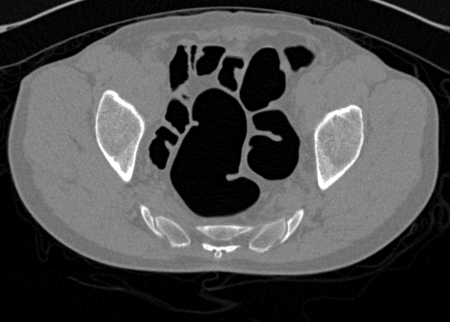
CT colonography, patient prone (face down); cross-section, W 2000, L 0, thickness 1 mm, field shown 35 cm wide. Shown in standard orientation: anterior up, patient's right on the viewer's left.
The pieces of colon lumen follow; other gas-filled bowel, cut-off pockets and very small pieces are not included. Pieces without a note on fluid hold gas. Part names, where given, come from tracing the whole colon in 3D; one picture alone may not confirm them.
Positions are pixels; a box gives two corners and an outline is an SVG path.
The slice lies about 10 cm below the iliac crests. 4 separate pieces of colon lumen.
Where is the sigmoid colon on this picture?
On the patient's left, x1=240 y1=48 x2=284 y2=110, 3.1 cm wide; on the patient's left, x1=248 y1=111 x2=298 y2=179, 3.0 cm wide; on the patient's left, x1=285 y1=47 x2=312 y2=69, 1.5 cm wide.
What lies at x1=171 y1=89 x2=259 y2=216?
Rectum near the sigmoid colon, 4.4 cm wide.
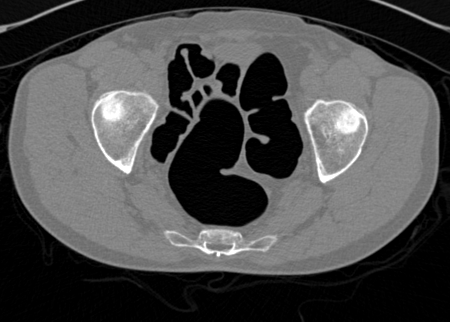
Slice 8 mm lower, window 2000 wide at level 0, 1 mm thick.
The open lumen of the colon shows in 2 places.
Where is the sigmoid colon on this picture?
On the patient's left, outline M266 53L278 60L286 81L284 93L272 95L271 100L286 101L290 120L302 144L294 168L285 177L256 171L246 156L249 139L255 138L263 145L270 140L268 135L253 131L249 123V115L260 109L245 110L240 103L241 87L250 65Z, 3.0 cm wide.
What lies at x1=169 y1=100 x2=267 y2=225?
Rectum near the sigmoid colon, 4.1 cm wide.
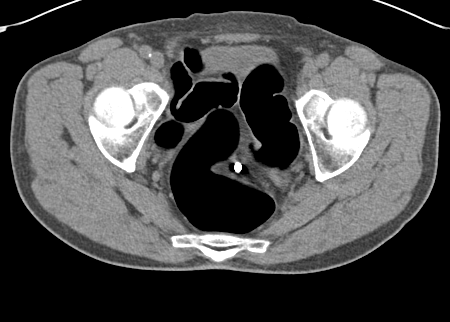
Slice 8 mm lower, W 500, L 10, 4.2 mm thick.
2 separate pieces of colon lumen.
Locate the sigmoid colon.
On the patient's left, outline M263 67L271 69L279 77L280 89L272 92L271 97L280 96L285 100L290 114L287 122L296 131V151L286 162H271L261 155L263 144L241 106L245 81Z, 3.0 cm wide.
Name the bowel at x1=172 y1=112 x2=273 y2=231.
Rectum near the sigmoid colon, 4.2 cm wide.